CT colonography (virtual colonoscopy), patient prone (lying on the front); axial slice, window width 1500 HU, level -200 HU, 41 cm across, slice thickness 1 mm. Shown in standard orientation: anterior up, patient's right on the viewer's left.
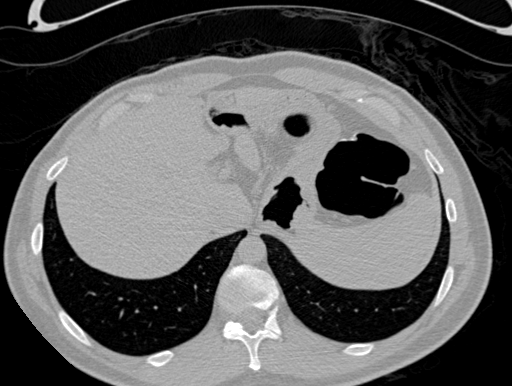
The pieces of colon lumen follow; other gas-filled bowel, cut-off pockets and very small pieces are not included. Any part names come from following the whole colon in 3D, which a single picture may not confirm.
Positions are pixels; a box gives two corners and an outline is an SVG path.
The slice lies about 16 cm above the top of the iliac crests. Colon lumen: 2 pieces.
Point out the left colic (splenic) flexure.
On the patient's left, x1=316 y1=134 x2=408 y2=217, 3.5 cm wide, gas only.
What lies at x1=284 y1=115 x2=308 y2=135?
Transverse colon, 1.5 cm wide, gas only.